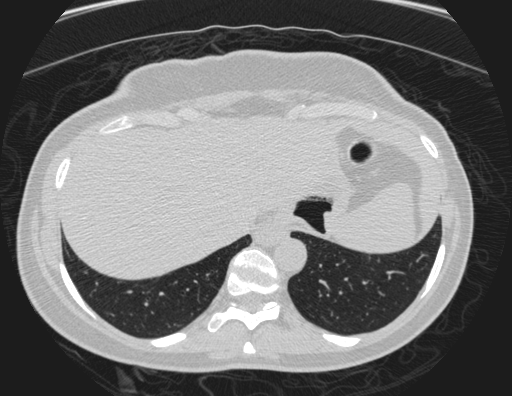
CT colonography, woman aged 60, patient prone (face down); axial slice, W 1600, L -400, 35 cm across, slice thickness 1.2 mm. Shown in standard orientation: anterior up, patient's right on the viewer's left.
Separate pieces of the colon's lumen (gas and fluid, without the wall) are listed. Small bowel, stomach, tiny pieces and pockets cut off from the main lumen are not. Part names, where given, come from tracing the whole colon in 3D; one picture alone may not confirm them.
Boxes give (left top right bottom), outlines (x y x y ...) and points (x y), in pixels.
Level: about 19 cm above the iliac crests. The open lumen of the colon shows in one place.
1. Left colic (splenic) flexure, on the patient's left: (351 144 369 160); 1.0 cm wide; filled with gas.